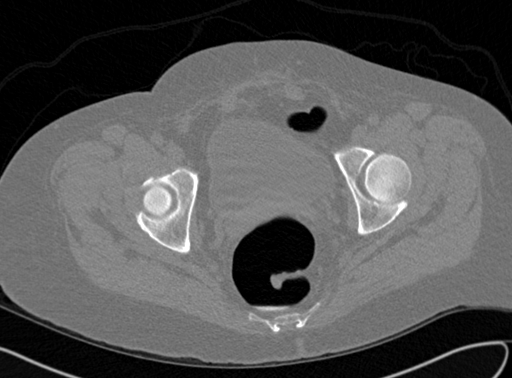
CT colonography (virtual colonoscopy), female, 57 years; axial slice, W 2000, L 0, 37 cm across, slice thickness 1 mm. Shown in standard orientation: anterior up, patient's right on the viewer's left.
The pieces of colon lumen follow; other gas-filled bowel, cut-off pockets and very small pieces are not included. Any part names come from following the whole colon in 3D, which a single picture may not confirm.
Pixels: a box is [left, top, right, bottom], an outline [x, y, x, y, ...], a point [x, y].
Position: supine (face up), as the fluid layers on the posterior side.
The slice lies about 11 cm below the iliac crests. 2 separate pieces of colon lumen.
Rectum near the sigmoid colon, near the midline, at [233, 219, 313, 310]: 3.7 cm wide, a little fluid, tagged (380 HU), up to 5 mm deep, fluid at [255, 304, 286, 310]. Sigmoid colon, on the patient's left, at [289, 108, 325, 130]: 1.3 cm wide, gas only.
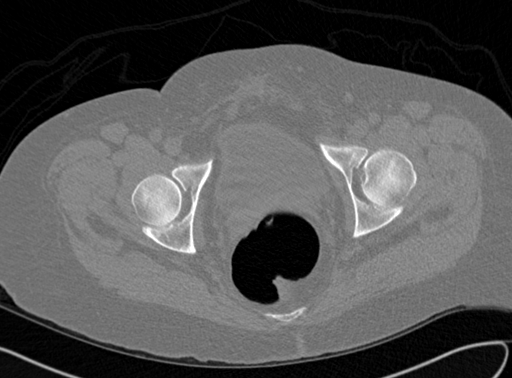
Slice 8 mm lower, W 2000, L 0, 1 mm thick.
One piece of colon lumen.
Rectum near the sigmoid colon, near the midline, at [232, 214, 318, 302]: 4.1 cm wide, filled with gas.
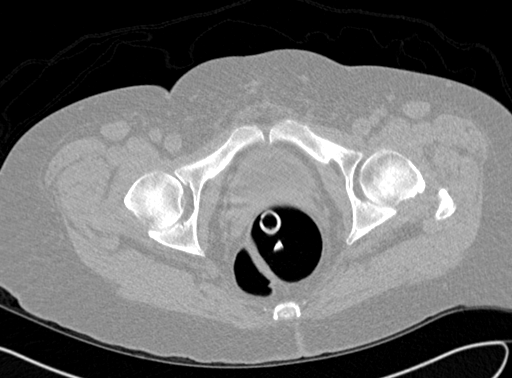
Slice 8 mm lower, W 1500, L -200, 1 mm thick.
The open lumen of the colon shows in 2 places.
Rectum near the sigmoid colon, near the midline, at outline [242, 250, 246, 252, 257, 271, 268, 281, 267, 287, 270, 289, 268, 294, 248, 292, 238, 284, 234, 265, 238, 253]: 1.7 cm wide, gas only. Rectum at outline [276, 208, 302, 212, 311, 219, 320, 235, 321, 249, 315, 266, 297, 280, 285, 280, 276, 274, 259, 252, 252, 236, 254, 222, 259, 215, 259, 228, 267, 236, 277, 233, 282, 221, 274, 210]: 3.7 cm wide, gas-filled; some tagged residue lies along the wall.